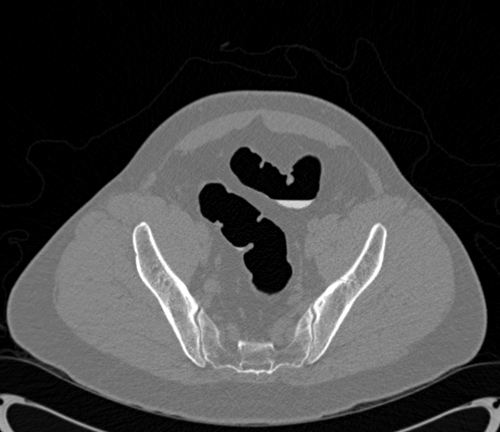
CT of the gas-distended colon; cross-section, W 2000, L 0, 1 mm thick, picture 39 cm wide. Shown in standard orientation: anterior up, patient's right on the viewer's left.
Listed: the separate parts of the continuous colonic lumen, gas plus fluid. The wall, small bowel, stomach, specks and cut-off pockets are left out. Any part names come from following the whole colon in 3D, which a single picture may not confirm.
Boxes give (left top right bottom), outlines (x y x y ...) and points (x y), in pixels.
The fluid lies against the posterior wall of the bowel, so the patient is supine (lying on the back).
The slice lies about 9 cm below the top of the iliac crests. The open lumen of the colon shows in 2 places.
Sigmoid colon near the rectum, across the midline, at outline (208 184 220 184 228 194 242 198 259 212 256 222 265 218 283 233 285 260 291 273 282 288 270 293 259 289 244 260 254 243 233 244 222 232 221 221 212 221 203 215 199 195): 2.9 cm wide, gas only. Sigmoid colon, on the patient's left, at outline (240 148 247 148 260 158 260 169 265 163 269 163 281 175 285 175 287 186 294 182 295 178 291 173 299 160 307 156 317 159 318 189 312 201 303 207 289 207 243 183 230 164): 2.1 cm wide, about 10% fluid, tagged (620 HU), up to 8 mm deep, fluid at (275 199 312 208).